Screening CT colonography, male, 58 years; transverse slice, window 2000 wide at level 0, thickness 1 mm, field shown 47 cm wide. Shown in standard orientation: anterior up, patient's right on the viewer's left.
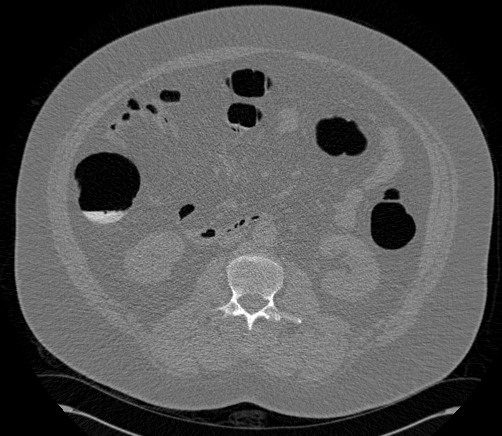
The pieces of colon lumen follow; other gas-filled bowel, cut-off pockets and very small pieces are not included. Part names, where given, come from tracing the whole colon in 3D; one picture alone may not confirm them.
Boxes give (left top right bottom), outlines (x y x y ...) and points (x y), in pixels.
Patient supine (face up): fluid settles along the back wall.
Height: about 8 cm above the iliac crests. 6 separate pieces of colon lumen.
| Part | Side | Place | Width | Content |
| --- | --- | --- | --- | --- |
| ascending colon | on the patient's right | (75 153 139 222) | 5.2 cm | fluid fills about 10%, tagged (460 HU), up to 14 mm deep, fluid at (83 208 124 222) |
| transverse colon | near the midline | (228 103 255 126) | 1.8 cm | gas, with bright residue at its wall |
| transverse colon | near the midline | (232 69 263 96) | 2.4 cm | no fluid |
| sigmoid colon | on the patient's left | (317 118 365 155) | 3.3 cm | filled with gas |
| descending colon | on the patient's left | (371 203 414 248) | 3.8 cm | gas-filled, no fluid |
| descending colon | on the patient's left | (384 189 398 198) | 0.9 cm | gas-filled, no fluid |